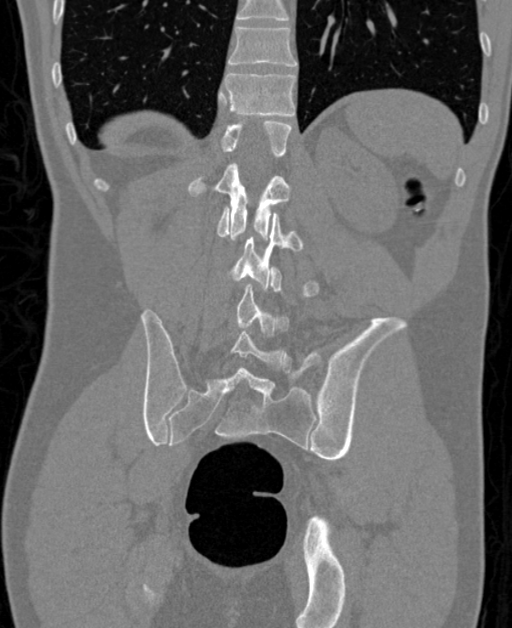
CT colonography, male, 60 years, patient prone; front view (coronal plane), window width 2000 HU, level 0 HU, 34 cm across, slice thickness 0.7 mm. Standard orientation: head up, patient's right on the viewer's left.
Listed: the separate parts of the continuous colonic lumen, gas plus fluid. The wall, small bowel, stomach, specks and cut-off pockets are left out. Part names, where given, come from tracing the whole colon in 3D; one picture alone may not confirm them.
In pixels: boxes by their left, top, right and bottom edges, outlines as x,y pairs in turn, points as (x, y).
2 separate pieces of colon lumen.
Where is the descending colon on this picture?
On the patient's left, (l=407, t=181, r=423, b=204), 0.6 cm wide, gas-filled, no fluid.
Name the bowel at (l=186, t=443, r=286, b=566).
Rectum near the sigmoid colon, 4.9 cm wide, gas only.